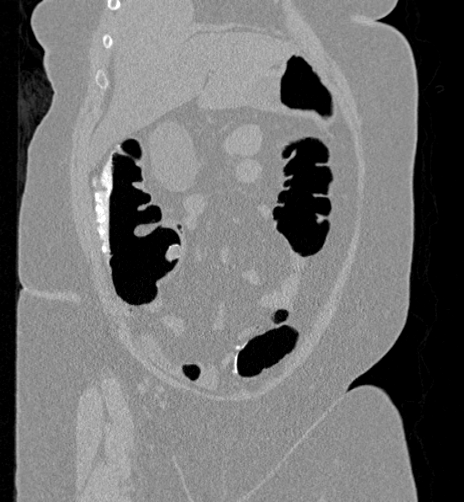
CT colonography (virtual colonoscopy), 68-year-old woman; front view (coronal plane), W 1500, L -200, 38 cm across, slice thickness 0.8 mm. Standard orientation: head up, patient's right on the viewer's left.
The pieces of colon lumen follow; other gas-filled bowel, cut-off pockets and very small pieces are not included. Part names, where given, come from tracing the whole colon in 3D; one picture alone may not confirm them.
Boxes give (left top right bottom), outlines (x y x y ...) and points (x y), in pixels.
Position: in right lateral decubitus (on the right side), as the fluid layers on the right side.
Colon lumen: 4 pieces.
1. Cecum near the ascending colon, on the patient's right: outline (117 155 130 157 139 167 141 180 130 184 150 197 136 207 137 211 142 212 150 205 160 210 156 222 139 223 132 233 144 237 159 226 173 230 179 240 179 244 169 244 164 253 166 261 176 260 174 265 154 282 154 297 139 304 129 303 117 293 110 265 113 255 109 246 107 251 102 250 106 241 97 230 100 223 96 220 95 192 107 190 101 182 102 173 110 156 111 160); 4.1 cm wide; about 15% fluid, tagged (450 HU), up to 16 mm deep, fluid at (95 157 114 240) and (102 242 110 251).
2. Hepatic flexure, on the patient's right: (122 139 140 158); 1.1 cm wide; gas-filled, no fluid.
3. Sigmoid colon, near the midline: outline (284 325 295 333 297 332 291 350 279 358 277 362 263 367 258 373 252 375 239 373 238 356 248 342); 2.6 cm wide; gas-filled, no fluid.
4. Transverse colon, on the patient's left: (273 138 331 255); 3.0 cm wide; gas-filled, no fluid.